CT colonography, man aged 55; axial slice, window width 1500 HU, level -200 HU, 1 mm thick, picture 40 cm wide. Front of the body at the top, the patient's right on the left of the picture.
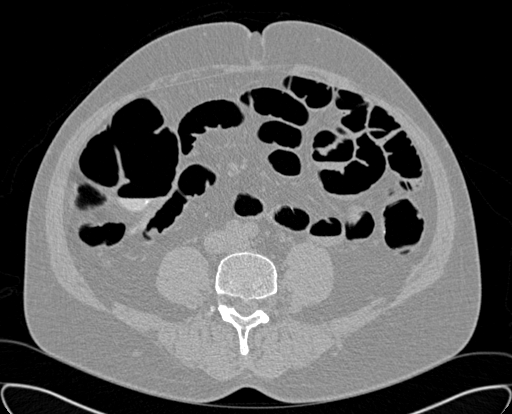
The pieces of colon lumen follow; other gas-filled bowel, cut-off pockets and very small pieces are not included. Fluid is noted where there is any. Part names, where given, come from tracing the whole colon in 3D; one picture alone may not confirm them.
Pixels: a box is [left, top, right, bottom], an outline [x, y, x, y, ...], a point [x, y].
Position: supine, as the fluid layers on the back side.
Level: at the iliac crests. The open lumen of the colon shows in 3 places.
1. Ascending colon, on the patient's right: [79, 186, 102, 205]; 1.2 cm wide.
2. Cecum near the ascending colon, on the patient's right: outline [137, 99, 148, 100, 162, 118, 153, 134, 167, 128, 175, 136, 177, 162, 170, 188, 162, 199, 143, 209, 129, 209, 119, 200, 119, 189, 131, 181, 125, 175, 118, 148, 113, 145, 117, 180, 111, 186, 85, 175, 80, 157, 93, 137, 111, 127, 113, 116]; 4.1 cm wide; 5% of it is fluid, contrast-tagged, about 210 HU, up to 11 mm deep, fluid at [119, 196, 162, 209].
3. Descending colon near the sigmoid colon, on the patient's left: [384, 200, 422, 247]; 2.6 cm wide.